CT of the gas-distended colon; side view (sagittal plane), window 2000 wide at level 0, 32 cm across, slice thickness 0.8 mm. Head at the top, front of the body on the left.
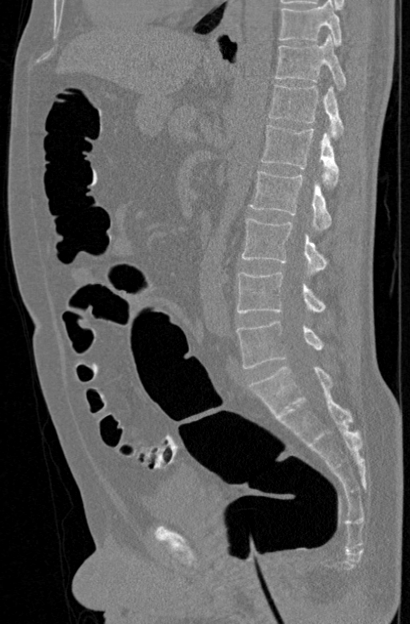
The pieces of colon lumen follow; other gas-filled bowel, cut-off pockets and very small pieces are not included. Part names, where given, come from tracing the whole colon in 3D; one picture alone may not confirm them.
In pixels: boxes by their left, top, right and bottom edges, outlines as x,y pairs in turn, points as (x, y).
The fluid lies against the back wall of the bowel, so the patient is supine.
The plane lies in the midline. 3 separate pieces of colon lumen.
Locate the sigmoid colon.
Outline (146,309,167,316,182,331,187,345,182,357,193,357,204,368,221,400,219,405,176,420,151,398,140,378,131,341,134,321), 4.4 cm wide, no fluid; stretch from the rectum to the sigmoid colon, outline (221,411,238,415,278,440,283,449,274,459,276,462,294,457,324,477,335,496,343,501,341,528,317,546,263,552,257,549,250,533,247,555,232,554,226,523,230,504,244,496,292,500,296,495,263,491,250,487,247,481,228,483,190,453,179,427), 4.8 cm wide, under 5% fluid, near 130 HU, up to 6 mm deep, fluid at (l=336, t=497, r=343, b=528).
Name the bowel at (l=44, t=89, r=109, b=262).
Transverse colon, 3.5 cm wide, under 5% fluid, tagged (700 HU), up to 6 mm deep, fluid at (l=90, t=171, r=97, b=185).